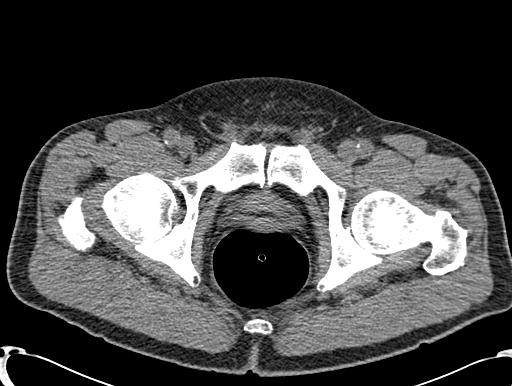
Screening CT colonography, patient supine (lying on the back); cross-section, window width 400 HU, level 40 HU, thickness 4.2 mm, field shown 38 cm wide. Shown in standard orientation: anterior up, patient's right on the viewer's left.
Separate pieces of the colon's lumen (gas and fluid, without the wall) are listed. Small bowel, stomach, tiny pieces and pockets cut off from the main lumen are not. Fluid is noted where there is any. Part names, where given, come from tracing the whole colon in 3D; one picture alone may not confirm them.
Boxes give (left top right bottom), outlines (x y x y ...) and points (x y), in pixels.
The slice lies about 16 cm below the iliac crests. One piece of colon lumen.
| Part | Side | Place | Width |
| --- | --- | --- | --- |
| rectum | near the midline | (214 231 307 306) | 5.3 cm |